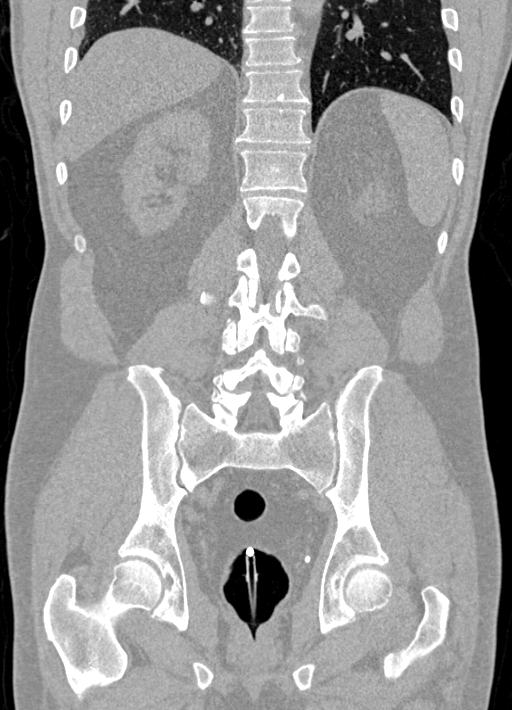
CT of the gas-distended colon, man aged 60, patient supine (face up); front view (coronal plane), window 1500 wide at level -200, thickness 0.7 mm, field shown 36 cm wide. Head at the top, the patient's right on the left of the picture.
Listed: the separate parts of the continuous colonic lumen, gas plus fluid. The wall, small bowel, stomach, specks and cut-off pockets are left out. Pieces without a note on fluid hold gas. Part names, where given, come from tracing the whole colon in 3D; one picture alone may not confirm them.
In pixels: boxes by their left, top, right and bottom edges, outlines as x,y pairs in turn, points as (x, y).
The open lumen of the colon shows in 3 places.
1. Rectum, near the midline: outline (244,550,245,572,241,575,244,577,247,588,247,599,251,618,249,624,253,628,257,625,254,630,254,636,248,624,249,622,239,616,234,606,227,600,224,592,224,586,228,582,233,569,233,563); 1.6 cm wide.
2. Colon, near the midline: (l=235, t=490, r=264, b=520); 1.9 cm wide.
3. Rectum, near the midline: outline (254,550,273,556,280,563,287,578,286,592,273,606,269,617,260,623,255,621,259,573,256,568); 2.1 cm wide.